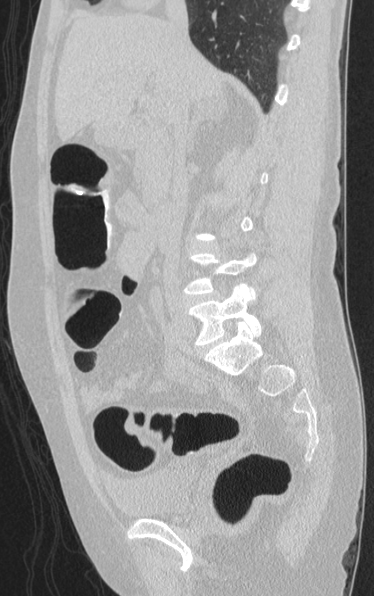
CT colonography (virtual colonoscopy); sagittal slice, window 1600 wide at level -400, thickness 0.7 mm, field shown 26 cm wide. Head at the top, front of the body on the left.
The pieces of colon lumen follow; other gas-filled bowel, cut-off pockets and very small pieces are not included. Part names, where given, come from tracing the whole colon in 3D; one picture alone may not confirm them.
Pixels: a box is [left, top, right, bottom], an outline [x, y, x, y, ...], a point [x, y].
Position: supine (lying on the back), as the fluid layers on the posterior side.
The plane lies 3 cm right of the midline. 6 separate pieces of colon lumen.
| Part | Place | Width | Content |
| --- | --- | --- | --- |
| right colic (hepatic) flexure | [51, 144, 106, 187] | 2.6 cm | no fluid |
| transverse colon near the right colic (hepatic) flexure | [53, 190, 111, 269] | 3.9 cm | about 5% fluid, tagged (320 HU), fluid at [101, 190, 111, 245] |
| transverse colon | outline [98, 291, 110, 293, 118, 300, 120, 305, 118, 317, 95, 345, 83, 347, 69, 335, 66, 323, 86, 304, 87, 299, 91, 299] | 2.5 cm | no fluid |
| sigmoid colon | outline [111, 407, 125, 409, 127, 415, 122, 425, 123, 430, 129, 436, 134, 436, 143, 448, 151, 450, 152, 460, 142, 469, 125, 468, 103, 452, 98, 445, 94, 422, 101, 412] | 2.1 cm | gas-filled, no fluid |
| sigmoid colon | outline [203, 413, 231, 417, 237, 423, 237, 432, 230, 438, 213, 441, 197, 449, 188, 451, 186, 449, 184, 454, 183, 449, 182, 454, 177, 454, 172, 448, 174, 443, 172, 434, 170, 432, 164, 439, 161, 428, 151, 427, 152, 417, 157, 414, 167, 415, 170, 416, 170, 431, 173, 433, 176, 429, 176, 420, 181, 414, 195, 417] | 2.3 cm | gas-filled, no fluid |
| rectum | outline [251, 455, 283, 462, 288, 467, 289, 480, 281, 493, 254, 495, 241, 517, 232, 522, 221, 517, 215, 505, 214, 489, 220, 474] | 2.7 cm | gas-filled, no fluid |